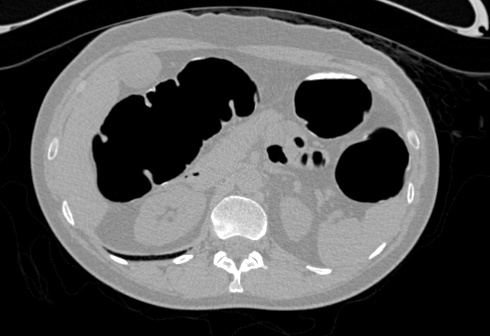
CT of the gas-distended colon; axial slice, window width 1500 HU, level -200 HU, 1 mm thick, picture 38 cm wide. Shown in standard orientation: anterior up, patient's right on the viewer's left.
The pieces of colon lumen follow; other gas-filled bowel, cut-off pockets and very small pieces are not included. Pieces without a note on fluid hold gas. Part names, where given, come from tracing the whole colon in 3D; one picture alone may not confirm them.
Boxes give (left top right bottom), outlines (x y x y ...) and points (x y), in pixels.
The fluid lies against the front wall of the bowel, so the patient is prone (face down).
Height: about 14 cm above the top of the iliac crests. 3 separate pieces of colon lumen.
Transverse colon running into the hepatic flexure, on the patient's right, at outline (208 58 226 60 246 74 255 86 252 111 238 115 234 100 229 99 229 119 219 119 218 131 201 140 195 156 184 164 181 172 156 183 153 174 143 168 142 173 150 183 148 191 125 201 106 197 98 186 93 140 97 135 102 143 108 140 101 127 113 107 138 95 150 108 152 103 147 94 154 93 156 86 172 80 178 87 177 77 190 62): 5.2 cm wide, gas-filled; some tagged residue lies along the wall. Transverse colon, on the patient's left, at (295 73 371 137): 4.8 cm wide, 10% of it is fluid, tagged (610 HU), up to 6 mm deep, fluid at (307 73 356 80). Descending colon, on the patient's left, at (336 128 408 201): 4.7 cm wide.